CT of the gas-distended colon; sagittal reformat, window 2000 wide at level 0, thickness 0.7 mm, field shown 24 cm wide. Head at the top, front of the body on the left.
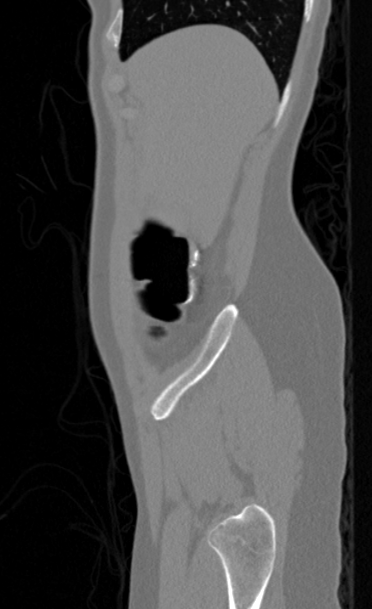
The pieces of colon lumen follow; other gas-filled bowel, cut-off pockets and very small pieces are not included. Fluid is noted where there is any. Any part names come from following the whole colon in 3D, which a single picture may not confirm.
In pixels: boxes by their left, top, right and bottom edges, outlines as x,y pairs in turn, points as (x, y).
The fluid lies against the back wall of the bowel, so the patient is supine.
The plane lies 11 cm right of the midline. One piece of colon lumen.
1. Ascending colon near the hepatic flexure: (l=132, t=224, r=199, b=320); 3.2 cm wide; 10% of it is fluid, tagged bright, near 250 HU, up to 9 mm deep, fluid at (l=187, t=238, r=199, b=266) and (l=185, t=276, r=194, b=302).